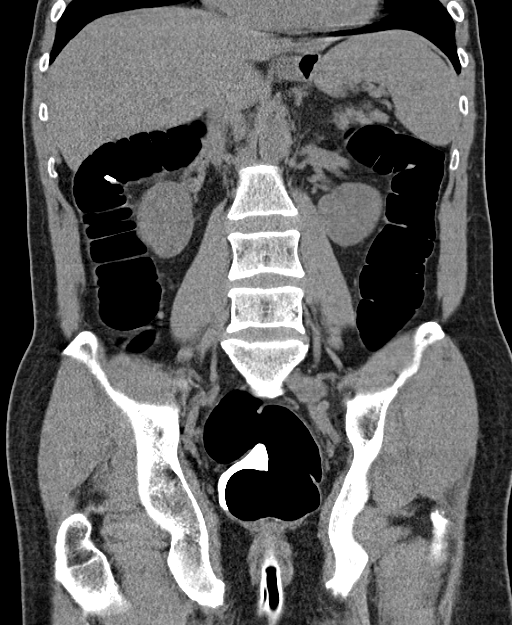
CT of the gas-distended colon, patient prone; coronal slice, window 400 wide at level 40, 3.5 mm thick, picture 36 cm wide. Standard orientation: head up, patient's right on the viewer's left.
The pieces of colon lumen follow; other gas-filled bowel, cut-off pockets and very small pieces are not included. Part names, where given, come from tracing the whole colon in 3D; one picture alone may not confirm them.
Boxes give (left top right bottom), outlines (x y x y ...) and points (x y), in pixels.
9 separate pieces of colon lumen.
| Part | Side | Place | Width | Content |
| --- | --- | --- | --- | --- |
| right colic (hepatic) flexure running into the ascending colon | on the patient's right | outline (144 133 159 167 149 167 148 172 124 181 110 173 104 174 103 179 110 186 121 188 116 195 124 201 99 208 82 208 75 194 75 180 83 163 109 143 119 148 119 142 125 139 133 147 131 138) | 2.4 cm | gas, with bright residue at its wall |
| ascending colon near the right colic (hepatic) flexure | on the patient's right | outline (122 209 127 209 129 214 126 216 121 216 117 219 110 220 109 223 117 224 128 222 133 225 132 228 113 231 109 232 108 234 98 236 89 235 88 229 94 227 95 224 92 222 87 222 85 220 87 216 108 214 121 211) | 1.1 cm | gas-filled, no fluid |
| ascending colon | on the patient's right | outline (131 232 132 236 144 248 143 252 112 257 111 259 100 261 94 259 92 253 94 241 108 239) | 1.5 cm | gas only |
| ascending colon near the cecum | on the patient's right | (97 258 159 328) | 3.9 cm | filled with gas |
| cecum | on the patient's right | (133 334 149 347) | 0.7 cm | gas only |
| transverse colon running into the right colic (hepatic) flexure | on the patient's right | outline (154 132 164 133 168 144 178 158 179 165 166 167 158 153 153 139 151 138 150 134) | 1.0 cm | no fluid |
| transverse colon near the right colic (hepatic) flexure | on the patient's right | outline (182 126 188 128 199 141 199 146 196 152 185 164 182 162 168 132 181 128) | 1.6 cm | no fluid |
| rectum | near the midline | (205 394 320 518) | 4.8 cm | about 10% fluid, tagged (1770 HU), fluid at outline (257 443 263 443 265 445 268 468 257 470 257 468 240 468 233 471 223 485 225 503 220 503 218 501 220 477 224 472 237 466 246 459 249 456 252 447) |
| descending colon | on the patient's left | outline (369 126 389 130 392 138 400 135 417 140 442 155 432 211 433 237 425 238 431 242 431 248 420 263 422 271 413 272 422 277 421 300 377 345 369 345 358 326 360 303 376 303 372 296 362 295 360 278 365 266 370 265 367 258 375 240 387 225 411 228 406 222 391 220 387 199 390 195 403 196 392 188 392 182 397 175 414 170 418 163 408 161 395 170 395 161 389 171 379 171 374 167 385 147 371 164 360 160 350 141) | 3.5 cm | gas only |